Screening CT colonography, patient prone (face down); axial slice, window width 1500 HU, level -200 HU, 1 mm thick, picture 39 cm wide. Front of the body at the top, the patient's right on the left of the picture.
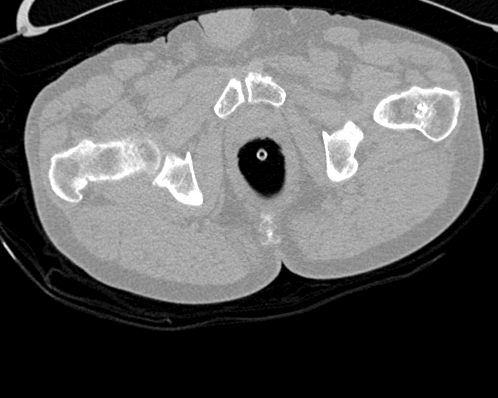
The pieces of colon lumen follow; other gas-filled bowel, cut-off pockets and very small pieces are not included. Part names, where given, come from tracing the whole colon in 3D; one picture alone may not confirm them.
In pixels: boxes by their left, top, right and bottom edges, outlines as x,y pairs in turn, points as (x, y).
The slice lies about 17 cm below the top of the iliac crests. One piece of colon lumen.
Rectum, near the midline, at (l=238, t=138, r=284, b=194): 3.2 cm wide, filled with gas.